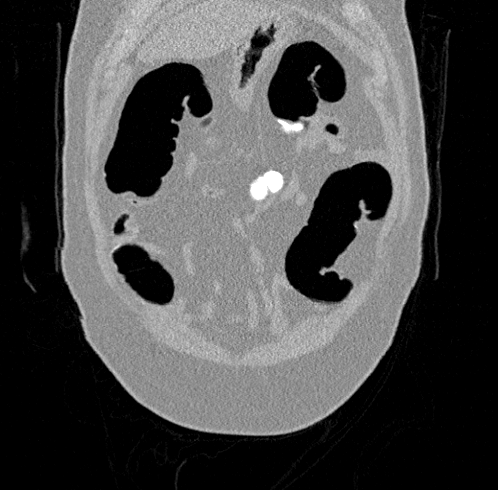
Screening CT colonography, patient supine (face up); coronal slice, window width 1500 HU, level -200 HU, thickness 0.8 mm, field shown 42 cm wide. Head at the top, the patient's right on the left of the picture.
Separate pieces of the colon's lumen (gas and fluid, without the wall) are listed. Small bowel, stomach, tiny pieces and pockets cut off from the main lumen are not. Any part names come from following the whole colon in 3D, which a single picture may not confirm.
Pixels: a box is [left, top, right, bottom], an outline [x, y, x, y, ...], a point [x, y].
The open lumen of the colon shows in 5 places.
1. Transverse colon, on the patient's right: outline [174, 62, 189, 64, 199, 71, 211, 107, 196, 116, 188, 105, 190, 95, 186, 94, 180, 103, 180, 119, 172, 117, 169, 121, 178, 131, 171, 138, 174, 149, 169, 152, 170, 167, 159, 177, 157, 189, 148, 196, 132, 190, 116, 193, 108, 187, 105, 165, 127, 99, 141, 78]; 4.8 cm wide; gas only.
2. Cecum near the ascending colon, on the patient's right: outline [124, 245, 141, 248, 151, 261, 157, 262, 169, 274, 173, 291, 167, 302, 158, 303, 145, 298, 126, 281, 126, 276, 120, 272, 113, 254]; 2.8 cm wide; no fluid.
3. Transverse colon, near the midline: [250, 171, 283, 199]; 1.8 cm wide; fluid for the most part.
4. Transverse colon near the left colic (splenic) flexure, on the patient's left: outline [306, 41, 319, 45, 340, 65, 345, 82, 343, 94, 332, 102, 320, 97, 316, 87, 320, 86, 314, 78, 322, 66, 316, 64, 306, 77, 317, 99, 315, 109, 309, 115, 297, 117, 297, 121, 304, 122, 301, 128, 285, 130, 279, 121, 289, 124, 297, 121, 273, 113, 269, 87, 286, 49]; 3.6 cm wide; under 5% fluid, tagged (1220 HU), fluid at [279, 121, 288, 124].
5. Sigmoid colon, on the patient's left: outline [364, 162, 380, 165, 389, 176, 391, 194, 384, 214, 370, 219, 372, 210, 366, 208, 363, 198, 358, 200, 360, 215, 352, 222, 354, 237, 331, 265, 318, 270, 322, 276, 333, 271, 339, 280, 349, 281, 349, 290, 337, 301, 307, 296, 288, 279, 287, 252, 309, 224, 314, 202, 326, 180]; 3.7 cm wide; gas only.